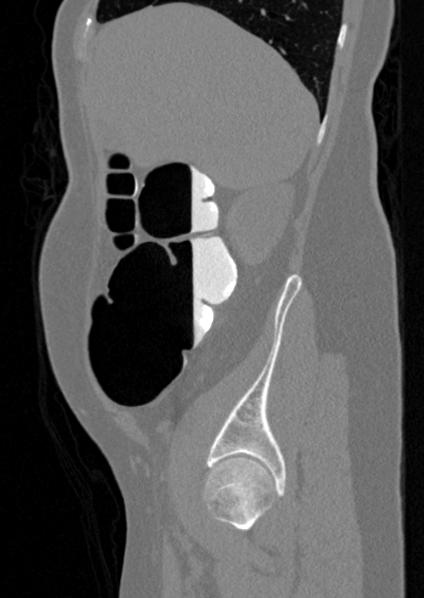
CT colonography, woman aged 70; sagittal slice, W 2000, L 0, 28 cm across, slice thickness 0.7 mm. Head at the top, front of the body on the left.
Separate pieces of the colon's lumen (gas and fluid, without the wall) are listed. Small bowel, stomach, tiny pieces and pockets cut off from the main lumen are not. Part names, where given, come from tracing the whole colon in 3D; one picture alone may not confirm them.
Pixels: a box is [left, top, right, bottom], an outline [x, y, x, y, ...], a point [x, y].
Position: supine, as the fluid layers on the back side.
The plane lies 9 cm right of the midline. Colon lumen: 6 pieces.
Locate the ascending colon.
Ascending colon near the cecum, [89, 237, 237, 405], 6.1 cm wide, about 20% fluid, tagged (750 HU), up to 32 mm deep, fluid at [189, 237, 237, 344]; [139, 163, 218, 237], 4.3 cm wide, 30% of it is fluid, tagged bright, near 750 HU, up to 20 mm deep, fluid at [188, 165, 218, 232].
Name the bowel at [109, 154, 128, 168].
Transverse colon running into the hepatic flexure, 0.9 cm wide, gas only.
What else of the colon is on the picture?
Transverse colon near the hepatic flexure, [106, 199, 134, 232], 1.8 cm wide, gas-filled, no fluid.
Transverse colon running into the hepatic flexure, [107, 174, 133, 193], 1.3 cm wide, gas, with bright residue at its wall.
Transverse colon near the hepatic flexure, [114, 235, 137, 248], 0.9 cm wide, almost all gas.